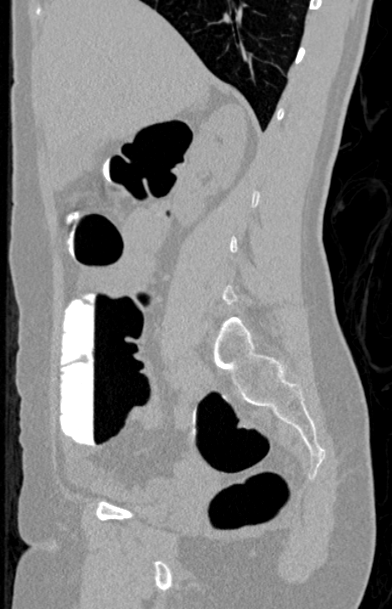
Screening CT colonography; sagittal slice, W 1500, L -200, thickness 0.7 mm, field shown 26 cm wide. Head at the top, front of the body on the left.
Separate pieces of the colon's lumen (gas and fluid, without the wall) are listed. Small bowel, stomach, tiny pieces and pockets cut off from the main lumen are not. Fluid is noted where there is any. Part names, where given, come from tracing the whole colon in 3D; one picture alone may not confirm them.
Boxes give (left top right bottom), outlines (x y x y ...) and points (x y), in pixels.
Position: prone, as the fluid layers on the front side.
The plane lies 4 cm right of the midline. The open lumen of the colon shows in 5 places.
Cecum near the ascending colon at (62 294 149 444): 4.6 cm wide, about 40% fluid, tagged (690 HU), up to 24 mm deep, fluid at (62 294 97 444). Transverse colon at (66 214 122 264): 3.1 cm wide, 15% of it is fluid, contrast-tagged, about 460 HU, up to 9 mm deep, fluid at (66 215 78 255). Transverse colon running into the hepatic flexure at outline (172 120 187 126 191 140 182 154 182 161 169 169 175 179 165 195 153 195 145 176 141 183 146 196 142 198 135 197 123 184 106 178 104 165 107 159 119 156 129 164 131 160 122 152 122 147 132 143 138 132 148 126): 3.1 cm wide, under 5% fluid, tagged bright, near 850 HU, up to 5 mm deep, fluid at (104 160 111 179). Sigmoid colon at outline (211 393 218 394 230 406 238 419 237 429 255 430 267 440 266 454 251 466 234 472 222 471 211 466 201 454 197 445 198 406): 2.9 cm wide, gas-filled; some tagged residue lies along the wall. Rectum at (209 473 288 528): 2.8 cm wide.